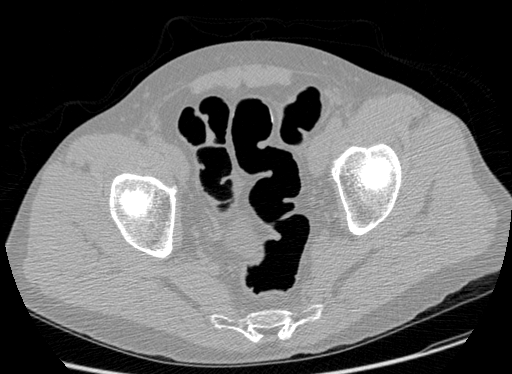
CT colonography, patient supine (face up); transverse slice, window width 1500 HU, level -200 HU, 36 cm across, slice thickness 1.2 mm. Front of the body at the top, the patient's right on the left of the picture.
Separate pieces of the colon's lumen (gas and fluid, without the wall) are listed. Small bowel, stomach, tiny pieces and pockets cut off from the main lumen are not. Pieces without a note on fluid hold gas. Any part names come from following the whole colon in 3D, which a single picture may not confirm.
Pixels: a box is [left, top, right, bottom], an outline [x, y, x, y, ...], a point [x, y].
Height: about 11 cm below the top of the iliac crests. The open lumen of the colon shows in 2 places.
Stretch from the rectum to the sigmoid colon, near the midline, at outline [247, 99, 265, 105, 271, 123, 268, 136, 257, 141, 256, 147, 262, 150, 268, 146, 290, 153, 297, 168, 299, 190, 281, 200, 293, 207, 275, 220, 301, 215, 307, 220, 308, 233, 293, 282, 285, 290, 270, 288, 256, 293, 246, 280, 248, 268, 264, 260, 266, 242, 282, 237, 275, 228, 276, 222, 264, 220, 249, 199, 256, 183, 270, 178, 273, 171, 250, 173, 240, 166, 236, 155, 233, 119, 238, 104]: 2.6 cm wide. Sigmoid colon, on the patient's left, at outline [309, 87, 316, 89, 318, 92, 320, 103, 319, 115, 309, 130, 300, 126, 296, 128, 301, 138, 298, 142, 288, 143, 283, 140, 280, 131, 285, 116, 285, 108, 294, 103, 298, 95]: 2.0 cm wide.